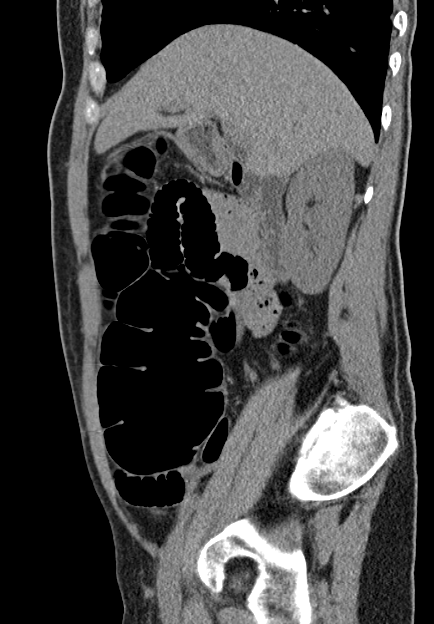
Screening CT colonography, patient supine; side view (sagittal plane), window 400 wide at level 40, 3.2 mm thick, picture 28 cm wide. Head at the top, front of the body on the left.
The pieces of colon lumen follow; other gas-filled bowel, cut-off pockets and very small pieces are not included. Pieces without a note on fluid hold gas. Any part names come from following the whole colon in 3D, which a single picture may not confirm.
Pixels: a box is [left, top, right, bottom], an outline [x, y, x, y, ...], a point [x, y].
The plane lies 6 cm right of the midline. 4 separate pieces of colon lumen.
1. Colonic loop: [94, 233, 147, 289]; 2.8 cm wide.
2. Colonic loop: [99, 273, 225, 472]; 5.4 cm wide.
3. Colonic loop: [105, 181, 144, 213]; 1.3 cm wide.
4. Colonic loop: [129, 149, 152, 176]; 1.4 cm wide.